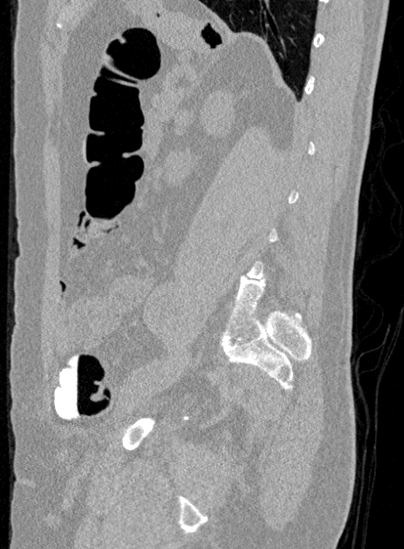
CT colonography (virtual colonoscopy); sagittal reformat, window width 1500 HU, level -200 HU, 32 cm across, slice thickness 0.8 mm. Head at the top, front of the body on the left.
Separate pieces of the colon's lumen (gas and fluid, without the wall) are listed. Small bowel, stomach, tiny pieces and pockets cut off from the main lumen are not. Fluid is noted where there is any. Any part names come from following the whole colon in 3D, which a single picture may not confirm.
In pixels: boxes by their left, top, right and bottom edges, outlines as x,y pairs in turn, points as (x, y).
Patient prone (lying on the front): fluid settles along the anterior wall.
The plane lies 5 cm left of the midline. Colon lumen: 3 pieces.
1. Sigmoid colon: (l=54, t=355, r=107, b=418); 2.6 cm wide; fluid fills about 50%, tagged (1480 HU), up to 20 mm deep, fluid at (l=54, t=355, r=79, b=418).
2. Transverse colon: (l=86, t=68, r=143, b=218); 3.7 cm wide.
3. Left colic (splenic) flexure: (l=107, t=28, r=159, b=78); 3.1 cm wide.